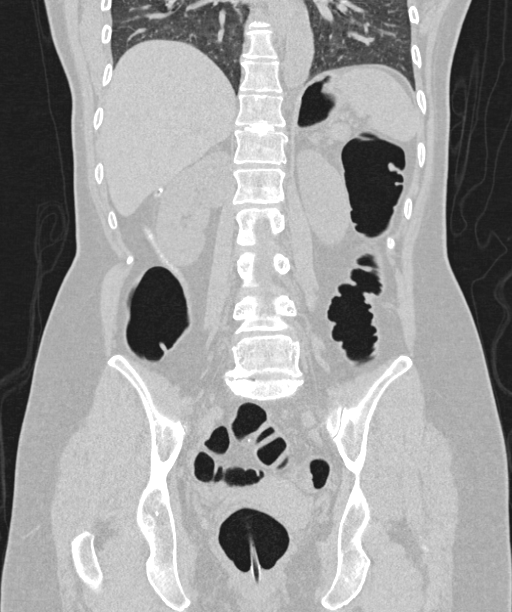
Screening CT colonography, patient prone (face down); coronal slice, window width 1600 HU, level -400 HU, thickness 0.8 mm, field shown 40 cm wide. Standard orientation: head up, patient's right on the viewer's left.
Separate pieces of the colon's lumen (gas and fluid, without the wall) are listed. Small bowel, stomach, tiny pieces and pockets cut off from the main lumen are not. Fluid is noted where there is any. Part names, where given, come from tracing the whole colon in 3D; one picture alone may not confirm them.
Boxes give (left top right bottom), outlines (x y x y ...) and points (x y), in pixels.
Colon lumen: 9 pieces.
1. Cecum, on the patient's right: (127 267 187 359); 4.3 cm wide.
2. Rectum, near the midline: (219 509 288 571); 2.6 cm wide.
3. Sigmoid colon, near the midline: (233 403 265 437); 2.0 cm wide.
4. Sigmoid colon, near the midline: (258 428 273 441); 0.5 cm wide.
5. Sigmoid colon, near the midline: outline (278 438 281 438 283 440 285 446 270 464 264 463 258 455 258 450); 1.4 cm wide.
6. Sigmoid colon, on the patient's left: (310 460 328 487); 1.3 cm wide.
7. Descending colon near the sigmoid colon, on the patient's left: outline (358 269 373 273 377 277 380 290 377 293 361 293 363 302 370 306 367 309 372 314 369 324 375 329 372 335 376 340 366 358 353 359 348 356 343 341 333 338 337 323 328 317 328 311 332 300 342 295 339 287 357 285 351 276 353 270); 2.7 cm wide.
8. Descending colon running into the splenic flexure, on the patient's left: (342 134 404 235); 3.6 cm wide.
9. Descending colon, on the patient's left: (358 257 374 265); 0.6 cm wide.